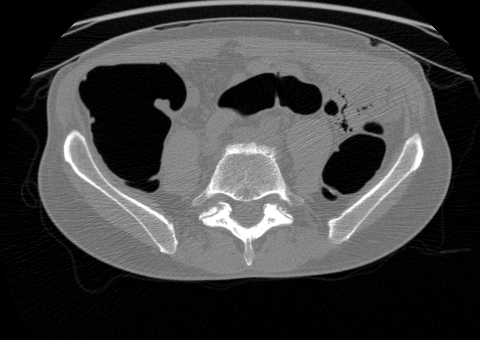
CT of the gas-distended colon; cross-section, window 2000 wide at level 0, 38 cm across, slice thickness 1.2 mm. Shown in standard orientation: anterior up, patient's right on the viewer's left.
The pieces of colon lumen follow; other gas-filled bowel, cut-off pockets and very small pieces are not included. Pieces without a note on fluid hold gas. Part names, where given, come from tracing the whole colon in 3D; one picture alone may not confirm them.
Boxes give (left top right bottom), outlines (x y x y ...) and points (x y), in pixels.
Position: prone (lying on the front), as the fluid layers on the front side.
Level: about 2 cm below the top of the iliac crests. 4 separate pieces of colon lumen.
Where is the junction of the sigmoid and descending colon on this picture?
On the patient's left, (323 135 384 193), 3.3 cm wide; on the patient's left, (365 123 381 133), 0.6 cm wide.
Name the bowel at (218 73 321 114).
Sigmoid colon, 2.6 cm wide.
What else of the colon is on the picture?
Cecum near the ascending colon, on the patient's right, outline (133 46 143 46 163 59 181 79 185 90 177 109 170 106 168 98 153 100 153 106 169 119 170 125 162 141 158 170 147 179 158 182 151 191 129 185 129 180 110 169 94 142 92 124 96 119 79 91 80 83 97 67 95 64 104 52 122 52), 5.5 cm wide, 10% of it is fluid, not tagged, about 60 HU, up to 16 mm deep, fluid at (95 46 165 66).
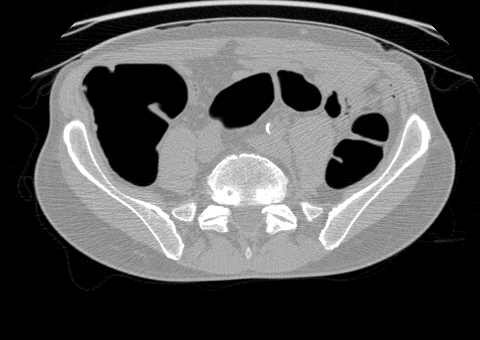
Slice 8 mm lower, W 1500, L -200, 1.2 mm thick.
5 separate pieces of colon lumen.
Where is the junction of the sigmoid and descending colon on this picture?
On the patient's left, (326 139 382 187), 2.6 cm wide; on the patient's left, (352 114 388 140), 1.9 cm wide.
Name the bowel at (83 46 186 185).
Cecum near the ascending colon, 5.1 cm wide, 10% of it is fluid, not tagged, about 60 HU, up to 20 mm deep, fluid at (97 46 166 71).
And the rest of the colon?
Sigmoid colon, near the midline, (210 73 273 127), 3.3 cm wide.
Sigmoid colon, on the patient's left, (278 71 320 110), 2.3 cm wide.
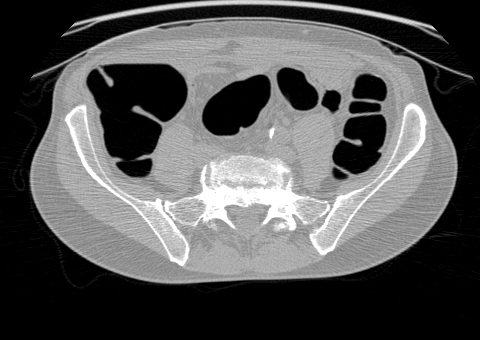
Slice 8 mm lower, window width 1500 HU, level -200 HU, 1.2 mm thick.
6 separate pieces of colon lumen.
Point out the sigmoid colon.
Near the midline, (203 75 269 134), 3.3 cm wide; on the patient's left, (277 68 317 109), 2.1 cm wide; on the patient's left, (353 75 385 100), 1.7 cm wide.
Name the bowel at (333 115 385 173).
Junction of the sigmoid and descending colon, 2.2 cm wide.
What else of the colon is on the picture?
Cecum near the ascending colon, on the patient's right, outline (143 44 154 47 183 78 186 95 181 107 167 120 139 104 131 107 133 113 160 127 152 151 129 160 150 159 148 172 135 176 123 171 117 163 124 160 107 149 102 111 87 78 96 70 112 87 113 78 103 66 96 66 99 56 112 48), 4.5 cm wide, 15% of it is fluid, not tagged, about 30 HU, up to 19 mm deep, fluid at (96 44 167 67).
Junction of the sigmoid and descending colon, on the patient's left, (349 102 379 112), 0.9 cm wide.